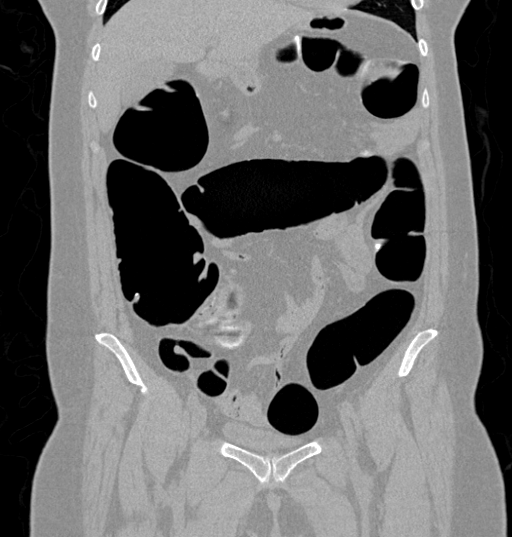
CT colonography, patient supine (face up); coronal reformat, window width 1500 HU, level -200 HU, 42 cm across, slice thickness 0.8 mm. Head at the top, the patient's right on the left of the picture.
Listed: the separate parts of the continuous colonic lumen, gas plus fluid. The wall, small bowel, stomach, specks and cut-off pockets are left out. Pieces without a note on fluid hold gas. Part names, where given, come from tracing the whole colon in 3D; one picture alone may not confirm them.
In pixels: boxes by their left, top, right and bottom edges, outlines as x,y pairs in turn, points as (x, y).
9 separate pieces of colon lumen.
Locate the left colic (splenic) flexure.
Left colic (splenic) flexure running into the transverse colon, on the patient's left, (l=279, t=49, r=294, b=60), 0.9 cm wide; on the patient's left, outline (303,38,336,41,345,51,360,58,360,61,352,73,340,73,337,63,342,50,339,48,328,67,314,70,306,64,303,58), 2.5 cm wide, gas, with bright residue at its wall.
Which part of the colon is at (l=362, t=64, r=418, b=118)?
Descending colon, 3.0 cm wide.
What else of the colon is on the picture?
Ascending colon near the cecum, on the patient's right, outline (115,160,156,173,170,188,179,206,177,210,183,212,202,242,202,251,192,254,193,265,204,260,197,282,207,278,210,264,217,268,214,287,181,323,151,324,134,309,140,293,135,291,129,300,123,292,119,269,122,258,117,256,114,211,107,187,108,169), 6.2 cm wide.
Transverse colon near the hepatic flexure, on the patient's right, (l=113, t=81, r=207, b=171), 5.6 cm wide.
Transverse colon, across the midline, (l=181, t=156, r=386, b=237), 5.8 cm wide.
Sigmoid colon, on the patient's left, (l=268, t=384, r=317, b=434), 3.8 cm wide.
Sigmoid colon near the descending colon, on the patient's left, outline (391,289,404,290,413,298,406,323,368,363,359,363,353,355,355,368,347,378,327,388,317,388,311,379,307,356,319,332), 3.9 cm wide.
Descending colon, on the patient's left, (l=372, t=159, r=424, b=280), 3.6 cm wide, gas, with bright residue at its wall.